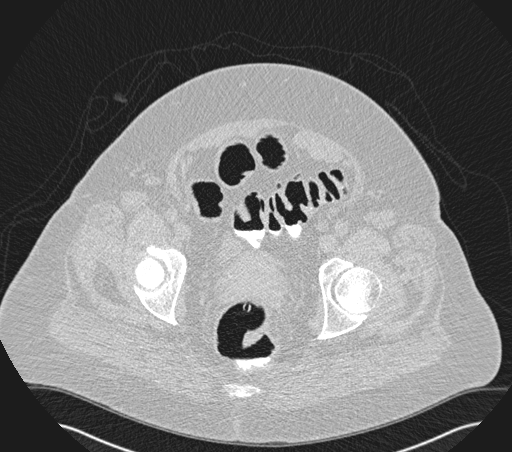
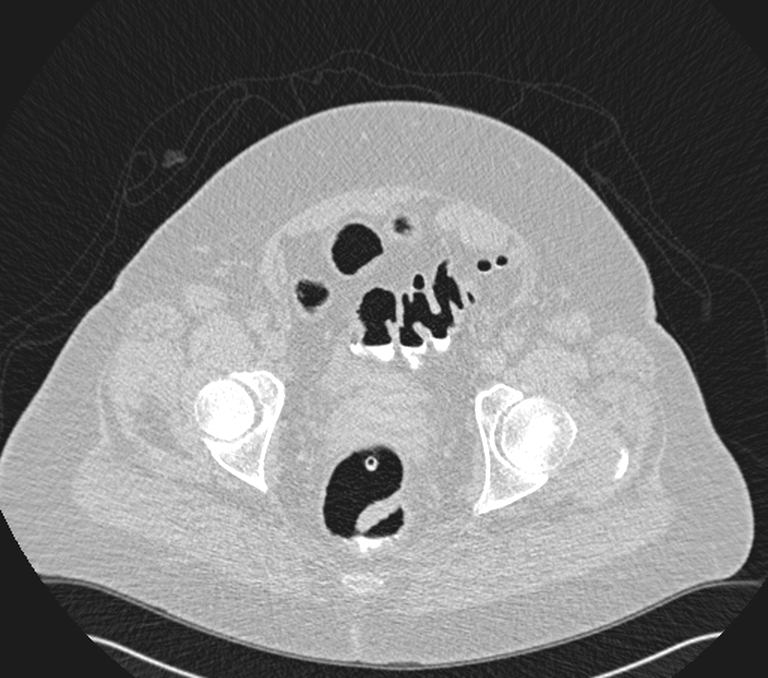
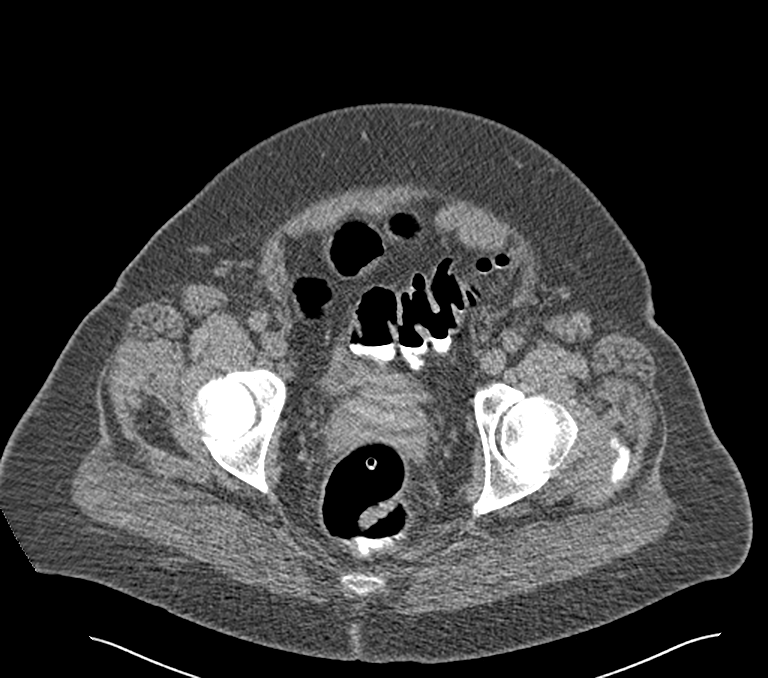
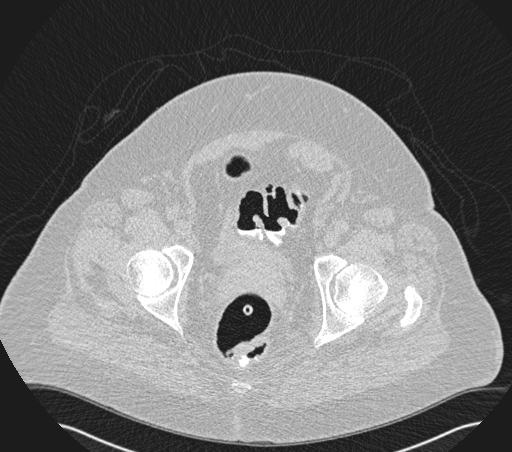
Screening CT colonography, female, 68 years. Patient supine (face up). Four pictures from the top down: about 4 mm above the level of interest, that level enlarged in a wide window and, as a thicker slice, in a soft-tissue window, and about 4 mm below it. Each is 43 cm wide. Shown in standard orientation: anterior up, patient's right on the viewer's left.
The slice lies about 14 cm below the top of the iliac crests.
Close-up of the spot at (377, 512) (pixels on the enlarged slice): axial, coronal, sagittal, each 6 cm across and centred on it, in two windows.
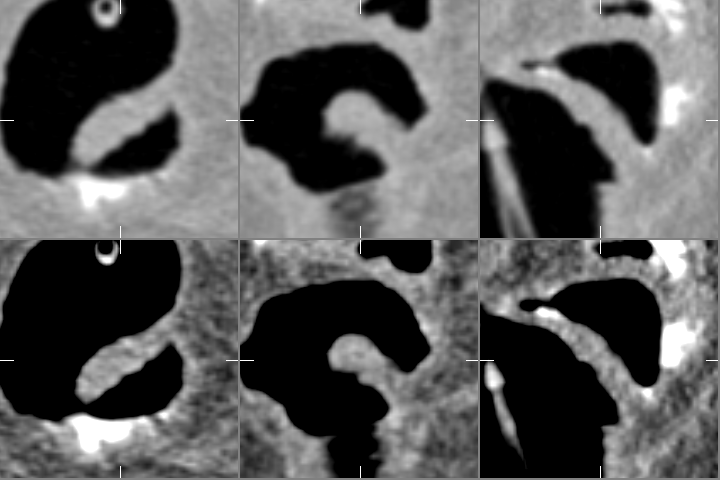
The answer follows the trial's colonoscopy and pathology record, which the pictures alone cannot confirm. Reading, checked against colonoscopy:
Likely a fold or residue; no polyp is recorded here or elsewhere in this colon.